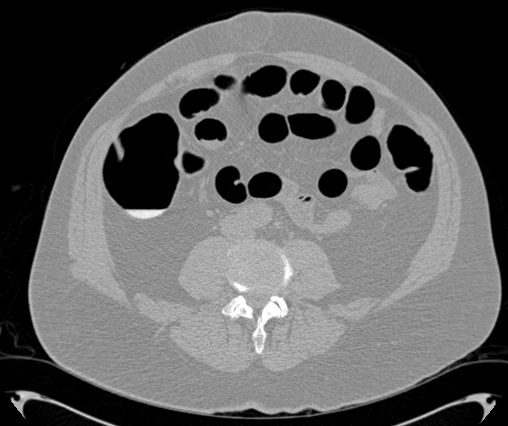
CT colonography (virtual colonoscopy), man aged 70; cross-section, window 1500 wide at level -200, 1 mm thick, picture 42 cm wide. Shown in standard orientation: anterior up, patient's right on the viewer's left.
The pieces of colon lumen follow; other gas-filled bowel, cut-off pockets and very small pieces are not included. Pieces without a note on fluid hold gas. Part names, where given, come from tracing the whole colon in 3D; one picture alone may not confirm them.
In pixels: boxes by their left, top, right and bottom edges, outlines as x,y pairs in turn, points as (x, y).
Patient supine (face up): fluid settles along the back wall.
The slice lies about 1 cm above the top of the iliac crests. Colon lumen: 2 pieces.
1. Cecum near the ascending colon, on the patient's right: (l=103, t=113, r=178, b=217); 5.2 cm wide; about 5% fluid, tagged bright, near 420 HU, up to 8 mm deep, fluid at (l=126, t=208, r=164, b=217).
2. Descending colon, on the patient's left: outline (395,125,407,127,413,131,422,138,429,148,431,168,428,183,424,189,415,190,407,182,406,174,417,171,419,166,409,165,399,168,395,164,387,142); 2.8 cm wide.